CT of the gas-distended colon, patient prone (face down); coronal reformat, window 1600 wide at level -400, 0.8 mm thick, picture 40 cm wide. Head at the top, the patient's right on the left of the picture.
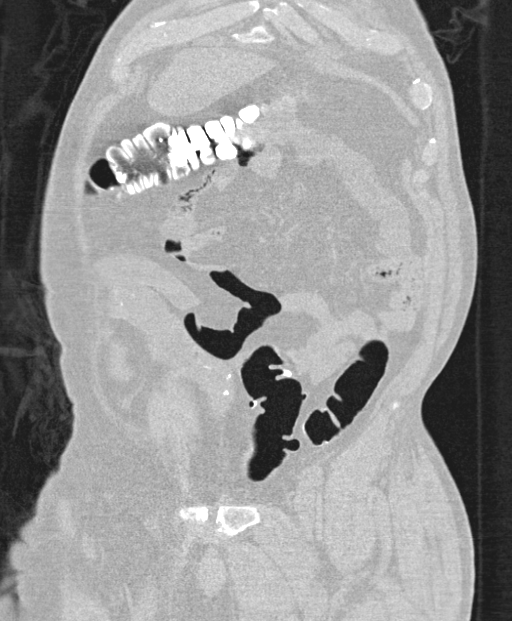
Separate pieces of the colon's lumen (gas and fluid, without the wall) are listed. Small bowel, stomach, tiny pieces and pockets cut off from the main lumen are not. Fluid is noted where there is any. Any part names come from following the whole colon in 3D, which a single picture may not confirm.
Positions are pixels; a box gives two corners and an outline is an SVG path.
The open lumen of the colon shows in 4 places.
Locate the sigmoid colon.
Near the midline, outline M262 346L270 347L281 361L267 366L269 370L281 371L274 379L295 380L300 394L305 396L300 401L290 433L281 436L284 441L296 440L298 447L294 450L283 447L279 463L262 479L256 480L250 477V462L257 452L255 424L266 411L261 403L267 397L254 399L248 393L242 368Z, 2.7 cm wide, gas, with bright residue at its wall; on the patient's left, outline M316 410L321 413L326 412L331 422L338 429L328 440L324 439L319 444L313 442L305 427L306 422L311 414Z, 2.0 cm wide; on the patient's left, outline M372 341L383 343L387 350L383 372L364 405L342 427L327 402L331 397L339 402L343 400L335 390L336 382L357 361H365L360 351Z, 2.7 cm wide.
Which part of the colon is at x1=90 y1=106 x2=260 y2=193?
Transverse colon, 4.2 cm wide, part gas, part fluid.